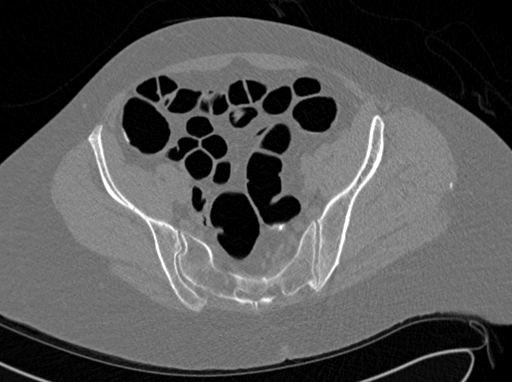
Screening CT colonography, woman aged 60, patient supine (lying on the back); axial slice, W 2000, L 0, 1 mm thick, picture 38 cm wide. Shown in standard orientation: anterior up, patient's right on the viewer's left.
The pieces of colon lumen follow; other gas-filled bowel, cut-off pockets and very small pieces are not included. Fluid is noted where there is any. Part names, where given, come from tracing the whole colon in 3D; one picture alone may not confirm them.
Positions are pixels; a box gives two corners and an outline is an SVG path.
The slice lies about 8 cm below the top of the iliac crests. Colon lumen: 5 pieces.
| Part | Side | Place | Width |
| --- | --- | --- | --- |
| cecum | on the patient's right | x1=123 y1=98 x2=169 y2=152 | 2.9 cm |
| sigmoid colon | near the midline | x1=211 y1=193 x2=258 y2=257 | 2.8 cm |
| sigmoid colon | near the midline | outline M254 153L277 158L281 163L277 173L280 190L268 203L273 205L284 197H293L297 200L298 212L285 221L265 222L249 193L247 184L250 180L247 177V167Z | 2.3 cm |
| sigmoid colon | near the midline | x1=262 y1=124 x2=289 y2=153 | 1.7 cm |
| sigmoid colon | on the patient's left | x1=293 y1=97 x2=335 y2=131 | 2.5 cm |